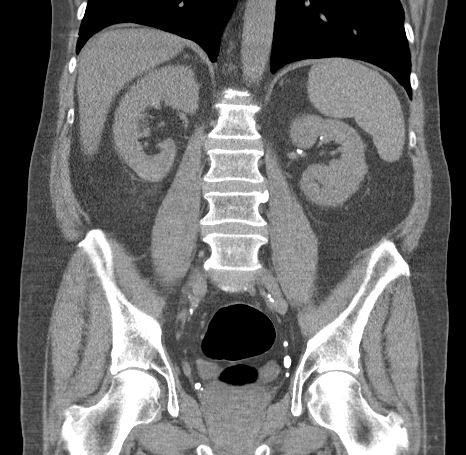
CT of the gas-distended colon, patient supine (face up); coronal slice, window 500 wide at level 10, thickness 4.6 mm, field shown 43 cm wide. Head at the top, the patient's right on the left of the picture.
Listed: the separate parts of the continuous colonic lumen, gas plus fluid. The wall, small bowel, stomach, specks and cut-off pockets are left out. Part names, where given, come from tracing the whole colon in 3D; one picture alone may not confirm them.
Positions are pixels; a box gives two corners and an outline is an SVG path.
Colon lumen: 2 pieces.
Rectum near the sigmoid colon, near the midline, at x1=203 y1=305 x2=274 y2=359: 4.7 cm wide, gas-filled, no fluid. Rectum, near the midline, at x1=223 y1=366 x2=253 y2=383: 1.5 cm wide, gas only.